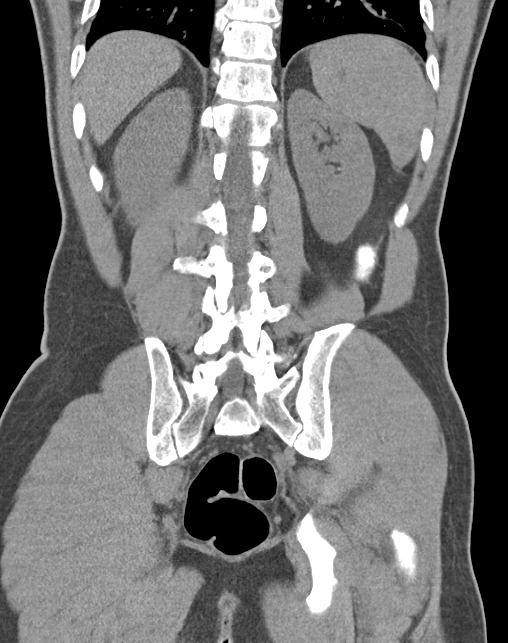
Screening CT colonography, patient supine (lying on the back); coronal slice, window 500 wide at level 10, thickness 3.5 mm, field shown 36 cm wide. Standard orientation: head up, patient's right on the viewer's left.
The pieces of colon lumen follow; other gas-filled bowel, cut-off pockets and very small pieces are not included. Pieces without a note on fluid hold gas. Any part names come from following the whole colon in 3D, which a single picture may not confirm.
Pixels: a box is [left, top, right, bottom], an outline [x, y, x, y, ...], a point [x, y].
The open lumen of the colon shows in 3 places.
1. Rectum near the sigmoid colon, near the midline: outline [222, 454, 231, 454, 237, 459, 236, 486, 232, 491, 218, 488, 205, 502, 209, 505, 223, 500, 245, 503, 262, 514, 267, 526, 262, 540, 231, 553, 218, 548, 215, 533, 208, 537, 195, 536, 189, 532, 185, 521, 190, 489, 207, 465]; 3.3 cm wide.
2. Rectosigmoid region, near the midline: [244, 459, 274, 497]; 2.1 cm wide.
3. Descending colon, on the patient's left: [359, 248, 372, 274]; 0.9 cm wide; fluid-filled, almost no gas, contrast-tagged, about 450 HU.